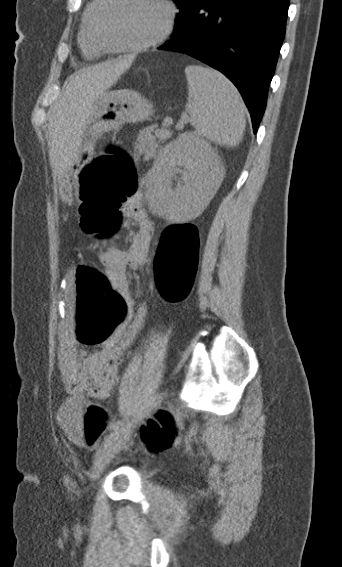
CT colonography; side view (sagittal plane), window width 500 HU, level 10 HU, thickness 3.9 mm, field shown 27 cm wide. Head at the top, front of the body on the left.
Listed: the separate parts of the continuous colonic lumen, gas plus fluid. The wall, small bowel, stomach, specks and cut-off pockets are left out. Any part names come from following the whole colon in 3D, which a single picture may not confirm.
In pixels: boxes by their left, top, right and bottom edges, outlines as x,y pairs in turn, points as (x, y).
The fluid lies against the front wall of the bowel, so the patient is prone (lying on the front).
The plane lies 6 cm left of the midline. The open lumen of the colon shows in 5 places.
Sigmoid colon at outline (75,399,79,400,79,404,84,404,86,407,84,410,88,413,92,407,99,408,104,412,103,428,91,442,70,439,74,435,67,426,56,423,58,418,57,412,60,408,63,408): 2.3 cm wide, 65% of it is fluid, untagged (30 HU), up to 25 mm deep, fluid at (l=56, t=399, r=87, b=441). Transverse colon at (l=58, t=267, r=125, b=343): 3.9 cm wide, fluid fills about 30%, untagged (30 HU), up to 16 mm deep, fluid at (l=58, t=270, r=78, b=336). Transverse colon at (l=76, t=154, r=136, b=232): 3.6 cm wide, a trace of fluid. Sigmoid colon at outline (162,411,169,416,171,422,170,427,172,429,172,437,169,445,157,448,155,450,151,446,150,442,142,435,143,428,145,430,148,430,149,421,152,421,160,430,163,431,165,427,158,418): 1.4 cm wide, gas-filled, no fluid. Descending colon at (l=155, t=225, r=198, b=300): 3.2 cm wide, no fluid.